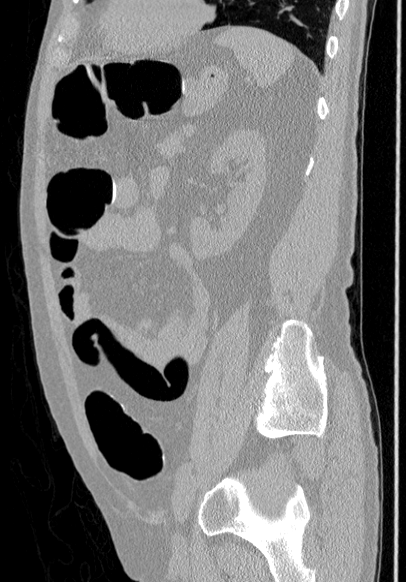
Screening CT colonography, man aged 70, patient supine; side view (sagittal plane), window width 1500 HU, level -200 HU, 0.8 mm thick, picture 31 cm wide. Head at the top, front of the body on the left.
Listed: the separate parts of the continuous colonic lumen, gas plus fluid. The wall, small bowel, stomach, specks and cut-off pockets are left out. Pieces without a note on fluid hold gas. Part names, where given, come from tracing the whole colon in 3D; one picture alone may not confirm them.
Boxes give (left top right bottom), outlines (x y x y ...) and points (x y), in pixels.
The plane lies 7 cm left of the midline. The open lumen of the colon shows in 4 places.
| Part | Place | Width | Content |
| --- | --- | --- | --- |
| transverse colon | (47 169 115 234) | 4.3 cm | a little fluid, contrast-tagged, about 710 HU, up to 4 mm deep, fluid at (111 181 115 202) |
| transverse colon | (52 65 106 138) | 3.7 cm | gas |
| sigmoid colon | outline (93 392 101 392 111 398 140 427 142 434 149 434 156 440 160 456 164 457 160 469 153 475 136 479 110 465 99 449 86 414 85 402) | 3.5 cm | gas |
| transverse colon near the left colic (splenic) flexure | (104 60 184 118) | 3.3 cm | a little fluid, contrast-tagged, about 320 HU, up to 4 mm deep, fluid at (180 80 184 91) |